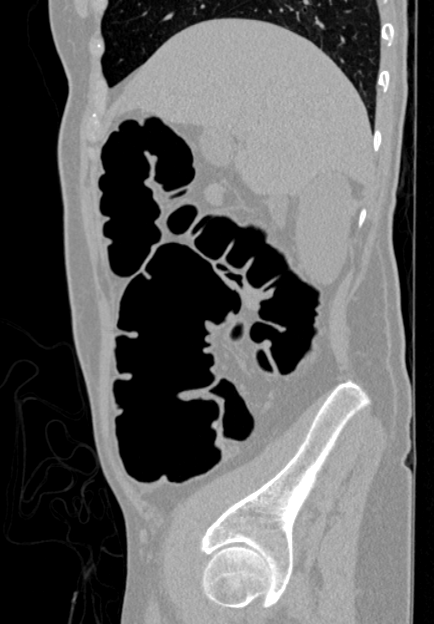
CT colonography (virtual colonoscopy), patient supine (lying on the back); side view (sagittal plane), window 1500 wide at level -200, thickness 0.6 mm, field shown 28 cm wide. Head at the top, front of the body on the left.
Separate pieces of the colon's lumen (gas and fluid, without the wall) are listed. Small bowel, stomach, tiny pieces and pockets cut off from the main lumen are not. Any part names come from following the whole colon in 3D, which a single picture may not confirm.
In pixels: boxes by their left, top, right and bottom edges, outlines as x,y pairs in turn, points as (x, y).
The plane lies 8 cm right of the midline. Colon lumen: 5 pieces.
1. Loop of colon: outline (152,117,186,144,194,173,186,185,167,191,155,180,158,157,148,150,142,152,149,166,148,176,142,182,150,189,159,209,153,223,160,236,150,245,136,271,120,276,111,268,109,259,108,247,113,240,104,234,104,224,111,218,100,208,103,192,99,181,106,172,102,148,111,133,120,130,121,123,132,120,142,127); 3.0 cm wide; gas-filled, no fluid.
2. Loop of colon: (l=114, t=243, r=240, b=481); 5.2 cm wide; gas only.
3. Loop of colon: (l=167, t=206, r=196, b=233); 1.4 cm wide; gas only.
4. Loop of colon: outline (207,215,227,218,240,228,260,230,264,242,282,255,287,268,317,291,309,348,288,373,279,370,271,351,272,341,265,338,255,342,250,335,255,323,269,325,279,333,287,329,259,314,261,301,272,298,276,286,265,289,280,275,254,287,247,278,253,256,241,267,227,261,234,238,217,258,201,252,195,239,205,225,193,233,193,229); 2.7 cm wide; gas-filled, no fluid.
5. Loop of colon: (l=257, t=350, r=271, b=370); 0.5 cm wide; gas-filled, no fluid.